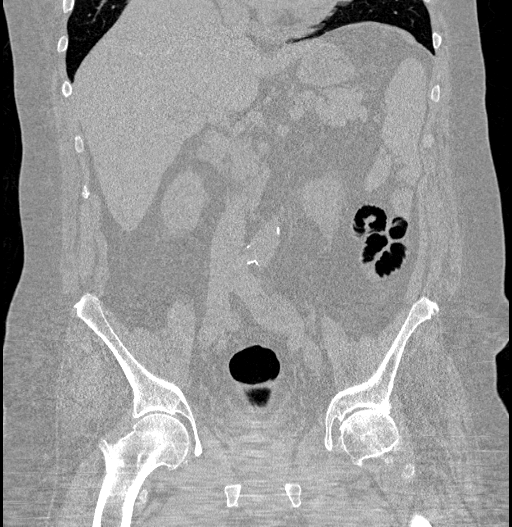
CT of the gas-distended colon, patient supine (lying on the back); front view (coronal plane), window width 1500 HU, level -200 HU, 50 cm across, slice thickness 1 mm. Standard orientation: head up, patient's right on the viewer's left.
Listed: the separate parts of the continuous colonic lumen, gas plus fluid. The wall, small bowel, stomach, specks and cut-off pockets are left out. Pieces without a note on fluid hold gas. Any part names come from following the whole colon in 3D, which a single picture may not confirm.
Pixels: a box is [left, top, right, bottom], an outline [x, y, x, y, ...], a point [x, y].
2 separate pieces of colon lumen.
1. Colon, near the midline: [229, 346, 279, 383]; 3.5 cm wide.
2. Colon, near the midline: [251, 390, 268, 402]; 0.9 cm wide.